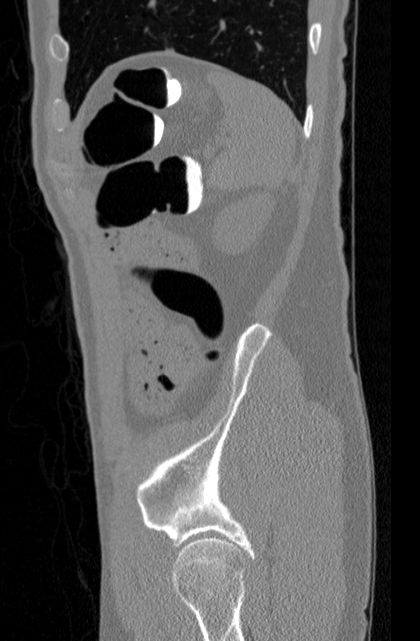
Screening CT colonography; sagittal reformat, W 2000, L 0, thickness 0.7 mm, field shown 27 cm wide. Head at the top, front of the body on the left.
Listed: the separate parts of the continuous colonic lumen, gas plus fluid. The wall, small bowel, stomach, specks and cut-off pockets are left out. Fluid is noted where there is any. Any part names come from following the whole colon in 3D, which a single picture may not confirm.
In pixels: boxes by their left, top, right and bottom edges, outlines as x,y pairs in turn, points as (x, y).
The fluid lies against the back wall of the bowel, so the patient is supine (lying on the back).
The plane lies 10 cm left of the midline. Colon lumen: 4 pieces.
1. Splenic flexure running into the transverse colon: (l=84, t=94, r=163, b=164); 3.7 cm wide; about 10% fluid, tagged bright, near 2160 HU, up to 8 mm deep, fluid at (l=151, t=114, r=163, b=145).
2. Descending colon: (l=97, t=157, r=203, b=226); 3.5 cm wide; about 15% fluid, tagged bright, near 1080 HU, up to 14 mm deep, fluid at (l=182, t=157, r=203, b=213).
3. Splenic flexure: (l=114, t=69, r=181, b=107); 2.4 cm wide; 25% of it is fluid, tagged (1890 HU), up to 14 mm deep, fluid at (l=161, t=69, r=181, b=107).
4. Descending colon near the sigmoid colon: outline (161,270,189,273,203,279,214,290,222,315,220,330,215,336,205,334,193,316,169,308,155,294,151,273,153,276,154,272); 2.6 cm wide.